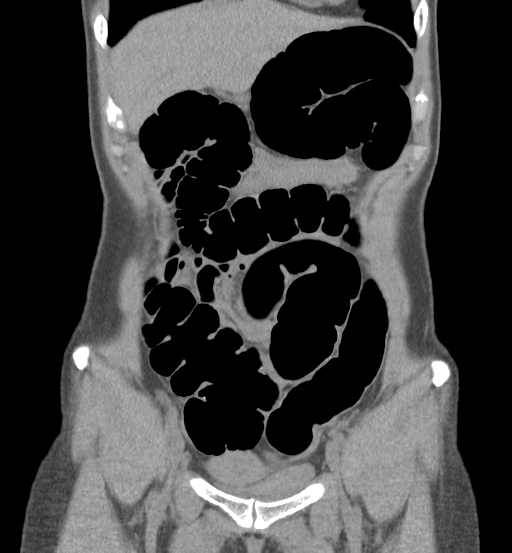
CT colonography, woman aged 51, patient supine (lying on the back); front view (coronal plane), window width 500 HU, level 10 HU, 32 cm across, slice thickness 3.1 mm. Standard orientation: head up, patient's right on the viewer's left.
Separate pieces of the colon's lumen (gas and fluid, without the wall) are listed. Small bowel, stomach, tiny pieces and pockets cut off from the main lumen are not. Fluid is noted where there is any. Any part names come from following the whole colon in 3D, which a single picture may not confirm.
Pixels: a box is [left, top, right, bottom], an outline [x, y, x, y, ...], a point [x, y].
Colon lumen: 7 pieces.
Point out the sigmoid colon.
On the patient's left, outline [304, 242, 323, 243, 351, 256, 359, 281, 355, 295, 347, 300, 342, 322, 332, 324, 335, 338, 328, 354, 307, 372, 286, 377, 271, 354, 272, 333, 280, 322, 279, 314, 291, 285, 316, 274, 318, 265, 311, 260, 305, 268, 291, 270, 279, 260, 279, 295, 260, 313, 249, 304, 246, 282, 263, 257], 3.6 cm wide; on the patient's left, outline [368, 285, 378, 294, 386, 321, 374, 374, 352, 404, 327, 419, 310, 422, 306, 446, 295, 452, 281, 450, 268, 436, 270, 417, 281, 409, 294, 389, 309, 383, 340, 357, 352, 310, 363, 299], 2.8 cm wide.
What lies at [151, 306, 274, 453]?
Cecum near the ascending colon, 3.2 cm wide.
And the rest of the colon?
Transverse colon running into the right colic (hepatic) flexure, across the midline, outline [185, 92, 234, 106, 248, 132, 249, 163, 234, 169, 238, 179, 231, 185, 215, 184, 227, 195, 218, 208, 201, 212, 196, 220, 203, 233, 213, 235, 211, 218, 221, 211, 235, 224, 232, 209, 241, 200, 250, 198, 261, 211, 263, 193, 284, 191, 291, 200, 293, 189, 302, 186, 321, 188, 326, 204, 342, 198, 347, 215, 340, 231, 323, 228, 324, 214, 306, 231, 294, 215, 292, 235, 279, 240, 266, 231, 262, 245, 246, 252, 236, 246, 224, 260, 204, 254, 203, 243, 197, 251, 193, 241, 183, 242, 181, 230, 187, 227, 179, 223, 184, 207, 178, 200, 188, 197, 180, 194, 181, 183, 198, 179, 188, 164, 202, 163, 199, 152, 218, 138, 206, 135, 201, 144, 178, 150, 173, 163, 155, 167, 141, 132, 153, 115, 160, 117, 165, 101], 3.2 cm wide.
Ascending colon near the cecum, on the patient's right, outline [175, 288, 185, 289, 194, 302, 187, 313, 175, 321, 169, 331, 163, 334, 153, 345, 150, 345, 148, 334, 145, 333, 144, 328, 145, 326, 155, 324, 158, 315], 1.5 cm wide.
Ascending colon, on the patient's right, [146, 284, 168, 313], 0.8 cm wide.
Splenic flexure running into the transverse colon, on the patient's left, [251, 28, 410, 167], 3.5 cm wide.